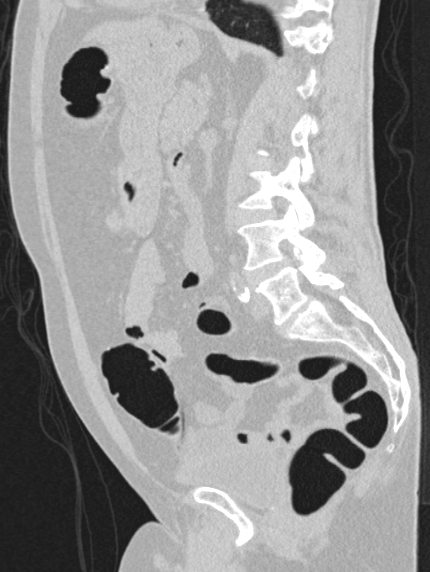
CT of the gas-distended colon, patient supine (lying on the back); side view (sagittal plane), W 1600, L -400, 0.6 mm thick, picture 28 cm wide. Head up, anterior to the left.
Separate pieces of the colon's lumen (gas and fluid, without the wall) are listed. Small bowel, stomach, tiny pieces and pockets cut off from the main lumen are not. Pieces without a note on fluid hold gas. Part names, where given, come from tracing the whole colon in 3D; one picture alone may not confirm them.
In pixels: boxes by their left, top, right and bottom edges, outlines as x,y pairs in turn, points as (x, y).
The plane lies 2 cm left of the midline. 8 separate pieces of colon lumen.
1. Colonic loop: (l=61, t=47, r=109, b=116); 2.5 cm wide.
2. Colonic loop: outline (125,344,143,350,147,359,153,362,149,369,155,372,162,370,171,383,177,407,159,426,150,427,127,411,118,401,120,393,111,392,108,378,103,373,105,351); 3.1 cm wide.
3. Colonic loop: (l=198, t=309, r=229, b=333); 1.4 cm wide.
4. Colonic loop: outline (211,354,226,355,230,359,239,361,255,361,264,366,274,366,276,369,273,374,263,377,262,379,251,382,236,381,228,374,216,373,209,368,206,360); 1.4 cm wide.
5. Rectum: outline (324,429,338,431,364,456,357,466,349,467,324,451,324,458,343,473,344,479,321,506,308,513,299,513,293,506,292,461,310,436); 3.0 cm wide.
6. Colonic loop: (l=299, t=358, r=337, b=379); 1.3 cm wide.
7. Colonic loop: (l=333, t=364, r=365, b=401); 1.5 cm wide.
8. Colonic loop: (l=344, t=391, r=386, b=446); 1.8 cm wide.